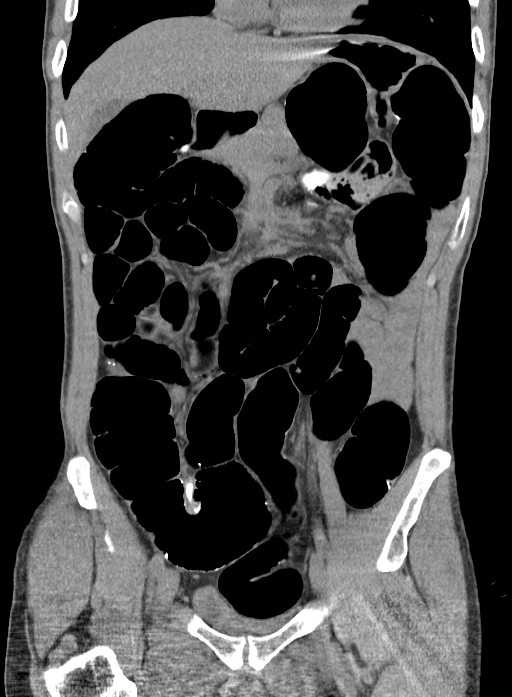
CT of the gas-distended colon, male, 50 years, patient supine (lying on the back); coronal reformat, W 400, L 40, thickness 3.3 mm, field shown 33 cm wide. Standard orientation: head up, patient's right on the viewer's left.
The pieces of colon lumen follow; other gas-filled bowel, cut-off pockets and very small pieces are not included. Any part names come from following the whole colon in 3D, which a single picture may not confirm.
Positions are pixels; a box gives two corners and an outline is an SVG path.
9 separate pieces of colon lumen.
1. Hepatic flexure running into the ascending colon, on the patient's right: outline M150 96H176L187 104L188 138L179 140L174 133L167 134L173 146L167 153L173 155V161L163 169L159 167L145 185L130 184L128 191L136 192V212L124 213L109 204L84 202L80 194L86 192L76 186L75 178L81 157L91 156L89 146L126 108Z; 4.3 cm wide; filled with gas.
2. Stretch from the ascending colon to the cecum, on the patient's right: outline M129 377L156 382L168 402L167 411L154 416L171 418L169 440L178 470L153 489L178 487V481L180 507L189 518L206 502L200 488L208 483L206 472L209 478L236 463L259 490L266 528L238 555L213 568L171 560L170 548L157 542L159 527L148 529L137 513L142 495L120 492L112 477L120 463L105 465L95 443L111 430L95 432L91 418L100 407L93 401L101 382Z; 4.1 cm wide; gas-filled; some tagged residue lies along the wall.
3. Sigmoid colon, on the patient's right: x1=187 y1=376 x2=242 y2=464; 2.8 cm wide; filled with gas.
4. Sigmoid colon, near the midline: outline M275 541L282 548L276 560L263 571L242 579L249 584H258L279 574L293 573L299 579V593L292 604L276 614H245L222 592L220 578L248 554Z; 2.3 cm wide; gas-filled, no fluid.
5. Sigmoid colon, near the midline: outline M275 370L284 372L297 395L290 422L276 452L291 470L281 487L270 485L243 458L238 427L245 403L259 389L258 382Z; 3.1 cm wide; filled with gas.
6. Transverse colon, on the patient's left: x1=286 y1=64 x2=365 y2=167; 4.8 cm wide; gas only.
7. Junction of the sigmoid and descending colon, on the patient's left: x1=337 y1=404 x2=407 y2=505; 3.1 cm wide; gas only.
8. Descending colon, on the patient's left: x1=355 y1=195 x2=427 y2=290; 4.2 cm wide; no fluid.
9. Left colic (splenic) flexure running into the transverse colon, on the patient's left: x1=393 y1=66 x2=468 y2=202; 4.1 cm wide; filled with gas.